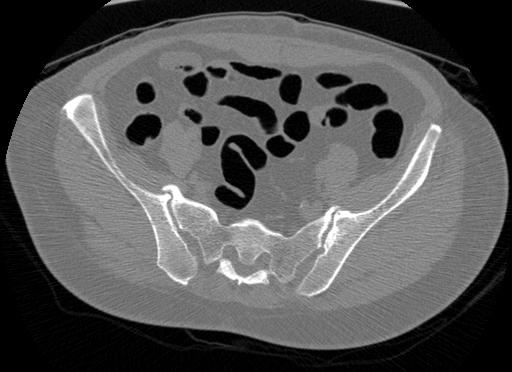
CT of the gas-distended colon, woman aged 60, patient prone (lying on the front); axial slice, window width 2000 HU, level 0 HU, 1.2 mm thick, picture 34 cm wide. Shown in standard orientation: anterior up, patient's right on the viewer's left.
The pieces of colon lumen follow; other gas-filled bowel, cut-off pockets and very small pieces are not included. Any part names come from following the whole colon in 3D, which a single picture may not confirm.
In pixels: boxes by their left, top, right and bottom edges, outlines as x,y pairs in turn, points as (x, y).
Height: about 6 cm below the iliac crests. The open lumen of the colon shows in one place.
1. Junction of the sigmoid and descending colon, on the patient's left: (l=372, t=110, r=402, b=157); 1.7 cm wide; filled with gas.
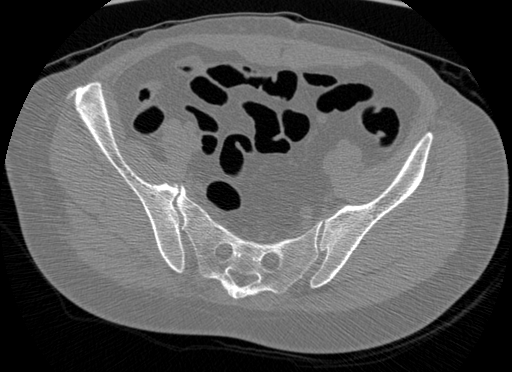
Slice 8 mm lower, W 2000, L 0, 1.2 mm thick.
Colon lumen: one piece.
1. Sigmoid colon near the descending colon, on the patient's left: outline (370,108,372,114,381,112,383,108,391,109,394,112,398,125,396,134,391,142,382,144,381,139,387,136,386,133,381,129,377,129,375,132,372,132,365,126,363,122,363,114); 1.4 cm wide; filled with gas.
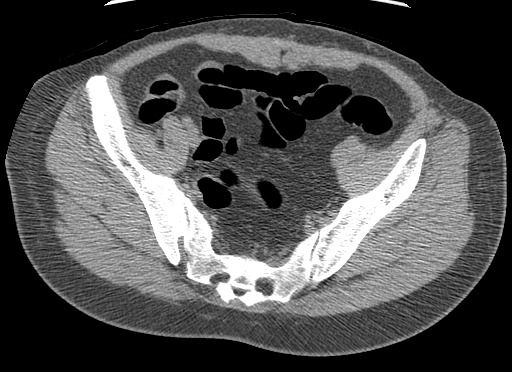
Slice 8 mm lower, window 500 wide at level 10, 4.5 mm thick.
One piece of colon lumen.
1. Sigmoid colon, on the patient's left: outline (358,97,372,99,381,106,389,122,385,129,374,132,369,129,367,130,364,127,365,123,363,120,360,120,357,123,355,120,348,119,344,112,350,102); 1.6 cm wide; gas-filled, no fluid.